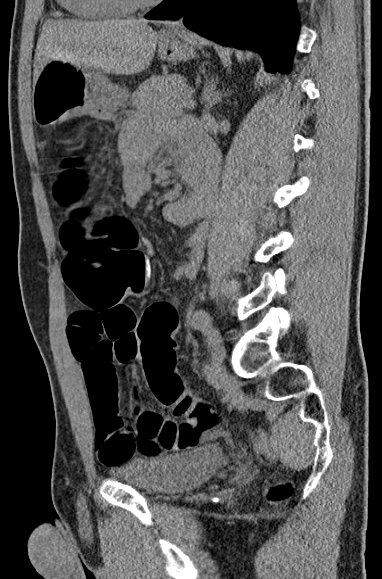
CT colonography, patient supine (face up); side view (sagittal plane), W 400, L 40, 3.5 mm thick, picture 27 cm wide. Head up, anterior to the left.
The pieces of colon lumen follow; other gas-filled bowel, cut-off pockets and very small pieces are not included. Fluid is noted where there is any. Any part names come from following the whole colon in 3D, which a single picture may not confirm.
Boxes give (left top right bottom), outlines (x y x y ...) and points (x y), in pixels.
The plane lies 3 cm left of the midline. The open lumen of the colon shows in 9 places.
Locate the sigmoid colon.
Outline (163 303 173 308 176 314 174 328 164 333 174 344 170 347 174 353 171 373 178 378 181 389 169 403 157 396 150 385 142 353 144 340 138 333 147 309), 2.1 cm wide; (138 413 160 436), 1.4 cm wide; (160 422 174 446), 0.8 cm wide; (175 399 189 413), 0.5 cm wide; outline (200 407 206 408 209 416 212 419 216 417 216 421 199 431 195 439 195 443 193 445 187 444 184 446 180 446 182 438 182 424 186 425 190 432 196 431 199 427 200 422 200 416 198 413), 0.9 cm wide.
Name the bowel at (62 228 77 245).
Transverse colon, 1.1 cm wide.
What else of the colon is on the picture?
Transverse colon near the hepatic flexure, (56 176 79 200), 1.4 cm wide.
Transverse colon, outline (118 220 133 231 133 246 108 244 98 247 114 253 140 253 143 258 142 286 137 290 128 283 116 302 97 308 85 303 68 285 62 264 69 259 90 271 105 266 104 259 76 254 94 242 110 238 110 232 99 229 109 221), 2.7 cm wide.
Rectum, (270 487 289 497), 0.7 cm wide.